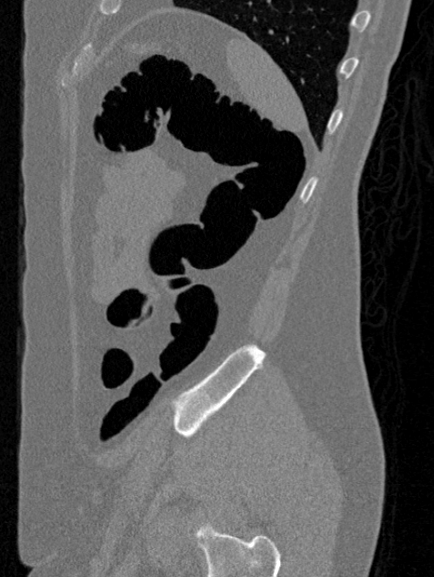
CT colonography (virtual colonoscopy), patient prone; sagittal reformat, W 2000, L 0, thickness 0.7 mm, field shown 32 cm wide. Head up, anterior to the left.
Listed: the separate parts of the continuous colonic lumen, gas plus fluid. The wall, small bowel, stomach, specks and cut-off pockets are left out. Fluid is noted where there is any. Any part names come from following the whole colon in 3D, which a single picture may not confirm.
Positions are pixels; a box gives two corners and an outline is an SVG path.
The plane lies 12 cm left of the midline. Colon lumen: 6 pieces.
Descending colon running into the left colic (splenic) flexure at outline M155 55L186 65L191 81L198 73L210 80L216 104L226 96L230 106L246 105L276 131L292 133L304 158L283 208L266 218L252 208L253 229L225 262L198 268L182 256L183 272L165 275L150 263L159 234L192 224L202 230L200 217L211 191L228 180L241 190L245 186L237 174L259 163H222L208 151L184 146L168 129L170 106L164 112L155 107L148 145L127 150L119 143L120 150H112L101 133L96 137L105 96L115 88L126 92L122 79L130 72L142 76L140 65Z: 4.3 cm wide. Sigmoid-descending junction at outline M151 373L160 384L153 396L143 409L127 421L119 431L106 439H102L103 419L113 405L128 398L134 385Z: 1.6 cm wide. Sigmoid colon at x1=102 y1=349 x2=132 y2=387: 2.2 cm wide. Sigmoid colon at x1=107 y1=290 x2=144 y2=326: 1.9 cm wide. Descending colon near the sigmoid colon at outline M195 285L207 287L213 295L217 310L213 331L208 335L202 350L189 363L163 379L160 355L175 339L171 324H180L182 321L176 309L178 296Z: 2.7 cm wide. Descending colon at x1=171 y1=278 x2=189 y2=287: 0.6 cm wide.